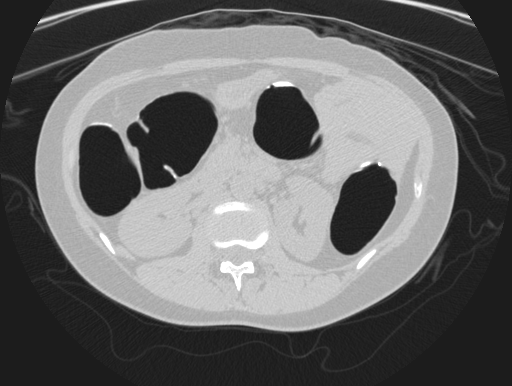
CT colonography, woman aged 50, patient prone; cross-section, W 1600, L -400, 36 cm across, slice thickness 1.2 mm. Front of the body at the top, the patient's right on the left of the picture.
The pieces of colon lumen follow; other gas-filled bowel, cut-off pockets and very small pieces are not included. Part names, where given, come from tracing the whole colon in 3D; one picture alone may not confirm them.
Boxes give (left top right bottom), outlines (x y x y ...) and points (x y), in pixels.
Height: about 9 cm above the iliac crests. 4 separate pieces of colon lumen.
1. Hepatic flexure running into the ascending colon, on the patient's right: (79 121 140 215); 4.0 cm wide; a little fluid, up to 4 mm deep, fluid at (92 121 108 126).
2. Transverse colon running into the hepatic flexure, on the patient's right: (127 92 216 188); 4.5 cm wide; no fluid.
3. Transverse colon near the left colic (splenic) flexure, on the patient's left: (254 81 320 159); 4.1 cm wide; a little fluid, tagged (1210 HU), up to 5 mm deep, fluid at (272 81 293 87).
4. Descending colon, on the patient's left: (331 165 396 253); 3.7 cm wide; gas-filled; some tagged residue lies along the wall.